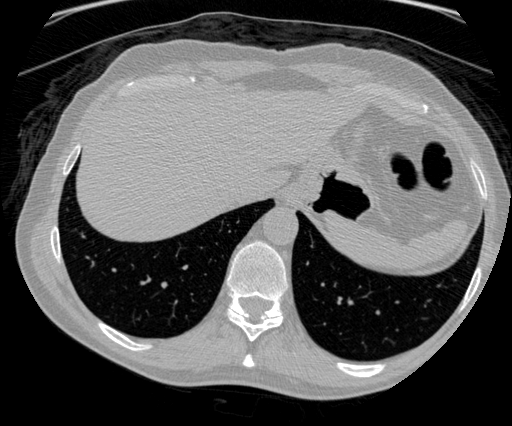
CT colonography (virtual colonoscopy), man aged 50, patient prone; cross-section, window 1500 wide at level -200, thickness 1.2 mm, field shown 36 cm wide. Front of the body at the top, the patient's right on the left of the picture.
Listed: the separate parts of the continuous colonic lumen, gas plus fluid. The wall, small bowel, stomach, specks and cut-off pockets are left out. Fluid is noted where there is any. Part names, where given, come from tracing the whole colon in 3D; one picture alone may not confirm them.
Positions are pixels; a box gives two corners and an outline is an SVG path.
Level: about 19 cm above the top of the iliac crests. The open lumen of the colon shows in 2 places.
Colon, on the patient's left, at outline M397 156L402 157V159L408 160L413 167L416 181L412 185V187L405 188L399 184L398 178L400 173L395 172L393 170L392 164V161L394 160L393 158H396Z: 1.1 cm wide. Colon, on the patient's left, at x1=422 y1=144 x2=451 y2=189: 1.8 cm wide.